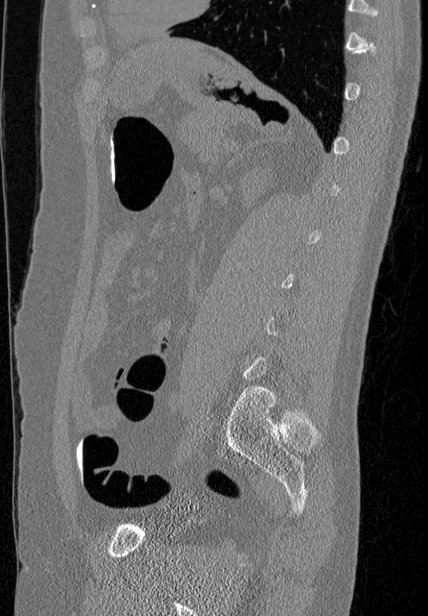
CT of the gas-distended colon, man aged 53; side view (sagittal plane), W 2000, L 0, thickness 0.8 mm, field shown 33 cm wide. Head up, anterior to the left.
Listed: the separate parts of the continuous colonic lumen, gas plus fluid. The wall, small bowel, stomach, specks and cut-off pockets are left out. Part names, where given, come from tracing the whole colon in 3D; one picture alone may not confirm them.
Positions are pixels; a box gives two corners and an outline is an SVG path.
Patient prone: fluid settles along the front wall.
The plane lies 4 cm left of the midline. Colon lumen: 5 pieces.
1. Colon: outline M93 435L110 438L117 446L112 464L92 470L94 475L108 471L100 483L102 486L107 484L113 472H124L128 476L125 489L129 493L134 476H143L146 483L149 476L156 475L168 485L166 494L164 491L156 501L142 506L139 502L138 507H112L93 498L85 484L81 483L76 453L79 443Z; 2.3 cm wide; fluid fills about 5%, contrast-tagged, about 1080 HU, up to 6 mm deep, fluid at x1=76 y1=442 x2=83 y2=473.
2. Colon: x1=110 y1=117 x2=173 y2=210; 4.7 cm wide; about 5% fluid, contrast-tagged, about 900 HU, up to 5 mm deep, fluid at x1=110 y1=133 x2=115 y2=183.
3. Colon: x1=117 y1=389 x2=152 y2=420; 2.2 cm wide; filled with gas.
4. Colon: x1=127 y1=355 x2=164 y2=390; 2.4 cm wide; no fluid.
5. Colon: outline M213 471H216L217 474L219 473L218 471H220L223 475H225L228 478L229 481L230 479L237 490L235 496L218 492L214 488L212 489L211 486L210 488L208 484V477Z; 1.3 cm wide; no fluid.